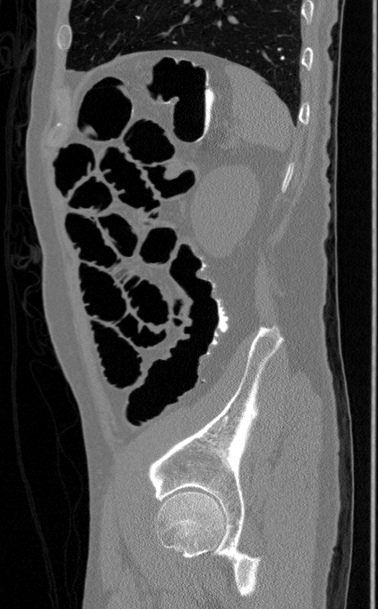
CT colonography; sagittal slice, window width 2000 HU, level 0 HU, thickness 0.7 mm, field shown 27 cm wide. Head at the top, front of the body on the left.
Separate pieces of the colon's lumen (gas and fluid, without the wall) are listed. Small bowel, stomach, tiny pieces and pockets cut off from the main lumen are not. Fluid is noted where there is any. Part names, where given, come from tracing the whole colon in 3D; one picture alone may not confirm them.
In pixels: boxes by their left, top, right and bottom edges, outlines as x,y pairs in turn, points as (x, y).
The fluid lies against the posterior wall of the bowel, so the patient is supine (lying on the back).
The plane lies 9 cm left of the midline. The open lumen of the colon shows in 3 places.
1. Transverse colon near the left colic (splenic) flexure: (l=78, t=77, r=130, b=139); 3.1 cm wide.
2. Descending colon near the sigmoid colon: outline (182,244,206,264,203,272,195,276,210,284,210,298,221,300,227,328,213,329,224,331,212,337,205,352,197,358,193,386,156,415,134,424,127,416,131,393,145,383,154,362,166,361,178,341,191,337,185,327,193,324,189,316,194,300,170,272); 2.7 cm wide; 5% of it is fluid, tagged (1020 HU), up to 11 mm deep, fluid at (l=195, t=262, r=206, b=275), (l=213, t=299, r=227, b=328) and (l=213, t=331, r=224, b=337).
3. Descending colon running into the left colic (splenic) flexure: outline (164,58,172,59,176,65,182,60,188,61,193,68,208,72,213,100,208,128,201,139,184,140,177,136,174,130,175,106,180,100,177,95,165,100,160,92,154,97,149,90,148,86,154,80,153,68); 2.5 cm wide; 15% of it is fluid, tagged bright, near 840 HU, fluid at (l=197, t=70, r=213, b=139).